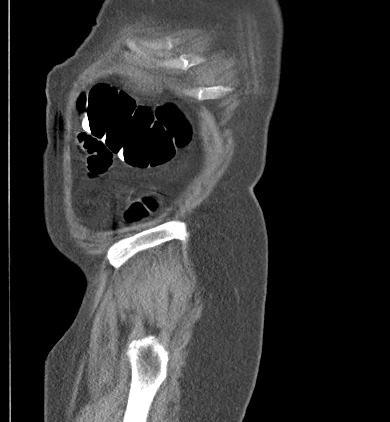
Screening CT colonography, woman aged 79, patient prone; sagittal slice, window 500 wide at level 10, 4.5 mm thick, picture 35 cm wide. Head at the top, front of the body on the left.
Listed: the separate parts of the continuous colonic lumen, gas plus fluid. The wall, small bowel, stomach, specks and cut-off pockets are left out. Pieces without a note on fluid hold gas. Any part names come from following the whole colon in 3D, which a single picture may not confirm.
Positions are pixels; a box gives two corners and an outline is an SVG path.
The plane lies 15 cm right of the midline. Colon lumen: 2 pieces.
1. Transverse colon running into the hepatic flexure: outline M96 85H107L117 95L124 93L129 97L134 102L131 118L139 107L150 110L149 129L154 128L156 121L167 132L157 111L174 110L189 127L188 140L178 144L173 133L171 157L155 165L149 161L144 166L130 164L125 159L123 144L114 151L102 141L108 133L106 130L100 137L82 125L88 115L90 92Z; 3.4 cm wide; under 5% fluid, tagged bright, near 1290 HU, up to 9 mm deep, fluid at x1=82 y1=118 x2=91 y2=131 and x1=102 y1=136 x2=106 y2=141.
2. Cecum: outline M137 203L141 205L146 211V213L140 214L137 218L128 219L126 217V214L130 208Z; 1.1 cm wide.